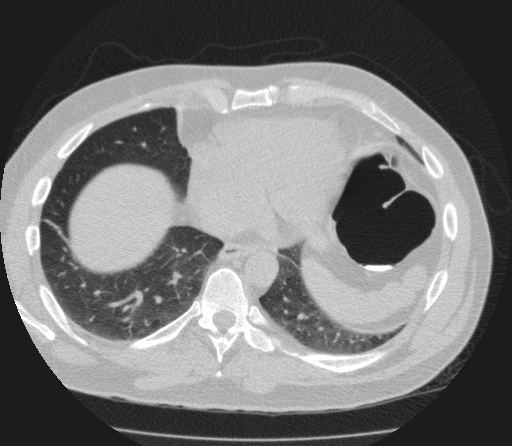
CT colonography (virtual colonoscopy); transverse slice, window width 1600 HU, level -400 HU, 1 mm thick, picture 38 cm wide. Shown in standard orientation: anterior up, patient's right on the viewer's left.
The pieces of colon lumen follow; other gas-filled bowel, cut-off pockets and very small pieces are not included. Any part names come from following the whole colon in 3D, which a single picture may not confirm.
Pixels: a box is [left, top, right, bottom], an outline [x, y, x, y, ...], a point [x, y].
Patient supine: fluid settles along the back wall.
Level: about 23 cm above the top of the iliac crests. Colon lumen: one piece.
| Part | Side | Place | Width | Content |
| --- | --- | --- | --- | --- |
| splenic flexure | on the patient's left | outline [375, 155, 381, 155, 386, 163, 378, 164, 378, 168, 397, 173, 404, 184, 381, 207, 386, 209, 399, 196, 412, 191, 427, 200, 434, 216, 429, 234, 384, 270, 365, 268, 363, 262, 349, 254, 333, 218, 355, 166] | 4.4 cm | a little fluid, contrast-tagged, about 760 HU, up to 6 mm deep, fluid at [364, 263, 391, 270] |